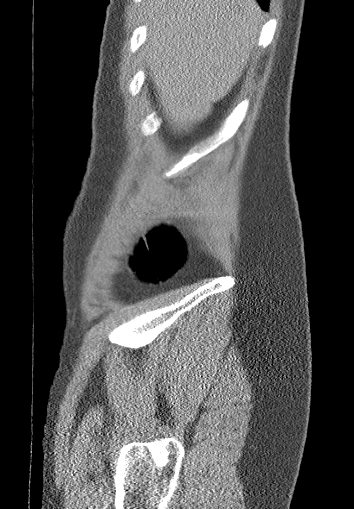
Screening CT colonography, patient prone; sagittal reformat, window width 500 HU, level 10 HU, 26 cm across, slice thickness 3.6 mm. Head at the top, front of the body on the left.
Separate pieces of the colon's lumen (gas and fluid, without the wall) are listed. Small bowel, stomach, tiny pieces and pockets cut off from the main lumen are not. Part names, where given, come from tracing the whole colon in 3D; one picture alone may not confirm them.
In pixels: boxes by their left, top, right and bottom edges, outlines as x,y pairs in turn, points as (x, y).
The plane lies 12 cm right of the midline. One piece of colon lumen.
| Part | Place | Width | Content |
| --- | --- | --- | --- |
| ascending colon near the cecum | outline (162,230,178,237,181,253,180,261,171,272,158,273,155,277,152,274,153,279,151,279,146,274,147,270,139,266,136,255,142,252,140,248,143,243,146,253,151,257,152,250,148,242,148,236) | 2.1 cm | gas only |